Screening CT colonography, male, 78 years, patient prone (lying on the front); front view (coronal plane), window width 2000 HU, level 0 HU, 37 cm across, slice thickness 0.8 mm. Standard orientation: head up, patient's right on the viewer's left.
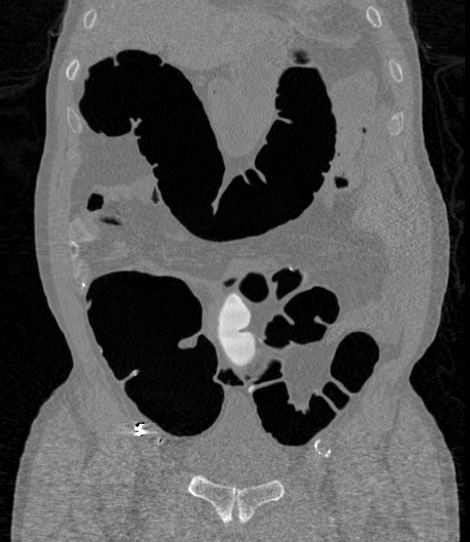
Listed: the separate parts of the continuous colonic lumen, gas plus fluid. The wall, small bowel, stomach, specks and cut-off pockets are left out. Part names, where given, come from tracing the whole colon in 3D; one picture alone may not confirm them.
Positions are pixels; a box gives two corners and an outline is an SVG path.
Colon lumen: 10 pieces.
1. Loop of colon, across the midline: outline M126 50L156 55L160 67L178 70L200 101L224 167L210 203L213 215L235 177L250 184L246 171L253 170L267 182L256 158L275 121L293 122L276 107L280 79L290 68L316 70L335 133L329 167L320 173L310 203L257 235L218 241L187 229L162 197L153 170L158 163L140 151L135 129L142 119L129 117L128 131L109 135L95 131L80 110L90 68L107 58L117 67V55Z; 5.4 cm wide; gas only.
2. Loop of colon, on the patient's right: x1=87 y1=272 x2=223 y2=435; 7.0 cm wide; filled with gas.
3. Loop of colon, near the midline: x1=216 y1=295 x2=256 y2=364; 2.4 cm wide; filled with fluid, tagged bright, near 650 HU.
4. Loop of colon, near the midline: x1=240 y1=274 x2=267 y2=301; 1.9 cm wide; gas-filled, no fluid.
5. Loop of colon, on the patient's left: outline M278 382L284 383L288 397L286 403L292 405L295 412L300 411L305 415L310 410L313 394L323 399L334 413L326 425L303 444H283L262 424L253 392Z; 2.7 cm wide; gas-filled; some tagged residue lies along the wall.
6. Loop of colon, on the patient's left: outline M273 362L279 363L280 366L278 371L281 375L276 378L255 383L266 372Z; 0.9 cm wide; gas only.
7. Loop of colon, on the patient's left: outline M314 287L332 293L338 306L335 319L331 323L318 315L313 317L315 323L325 327L322 336L303 343L289 339L288 343L282 346L266 343L268 324L276 316H281L293 326L294 320L284 309L286 304L296 295Z; 2.2 cm wide; filled with gas.
8. Loop of colon, on the patient's left: outline M282 269H288L292 273H294L297 270L300 276V280L298 285L279 298L277 295L278 281H273V276L280 272Z; 1.5 cm wide; no fluid.
9. Loop of colon, on the patient's left: outline M329 382L333 383L343 393L347 395L348 399L341 408H338L334 402L323 392L325 385Z; 1.1 cm wide; gas only.
10. Loop of colon, on the patient's left: x1=331 y1=332 x2=378 y2=391; 3.1 cm wide; filled with gas.